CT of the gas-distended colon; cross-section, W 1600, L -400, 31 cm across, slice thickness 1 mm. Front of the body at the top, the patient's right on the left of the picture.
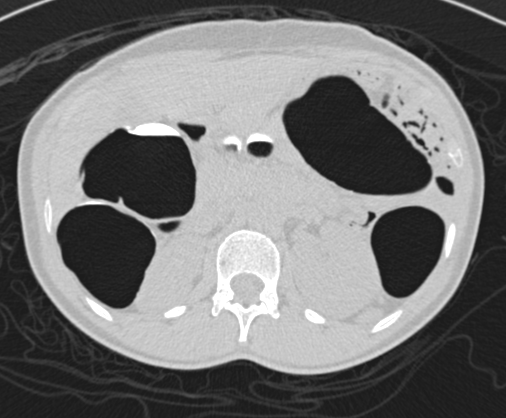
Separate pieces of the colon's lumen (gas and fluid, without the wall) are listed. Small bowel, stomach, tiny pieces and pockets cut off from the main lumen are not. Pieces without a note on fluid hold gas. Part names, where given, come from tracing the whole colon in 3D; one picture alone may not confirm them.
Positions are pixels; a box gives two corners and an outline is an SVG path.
Position: prone (lying on the front), as the fluid layers on the anterior side.
Height: about 12 cm above the iliac crests. 5 separate pieces of colon lumen.
1. Colon, on the patient's right: x1=57 y1=200 x2=154 y2=307; 4.9 cm wide; a trace of fluid.
2. Colon, on the patient's right: x1=82 y1=123 x2=194 y2=217; 5.0 cm wide; fluid fills about 5%, tagged bright, near 1340 HU, up to 9 mm deep, fluid at x1=129 y1=123 x2=178 y2=136.
3. Colon, near the midline: x1=248 y1=134 x2=271 y2=155; 1.2 cm wide; 40% of it is fluid, contrast-tagged, about 850 HU, up to 6 mm deep, fluid at x1=248 y1=134 x2=270 y2=143.
4. Colon, on the patient's left: outline M328 77H345L356 84L368 105L395 126L425 158L430 168L425 185L402 193L355 191L329 179L306 161L287 132L284 113L315 82Z; 5.1 cm wide.
5. Colon, on the patient's left: x1=371 y1=207 x2=443 y2=296; 4.2 cm wide.
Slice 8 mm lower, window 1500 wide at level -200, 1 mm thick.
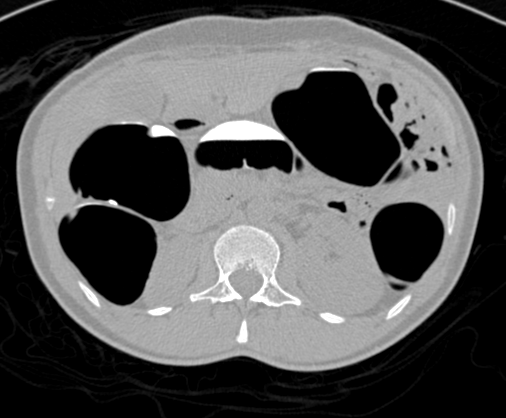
5 separate pieces of colon lumen.
1. Colon, on the patient's right: x1=59 y1=206 x2=155 y2=304; 4.8 cm wide; gas-filled; some tagged residue lies along the wall.
2. Colon, on the patient's right: x1=70 y1=121 x2=189 y2=220; 4.8 cm wide; a little fluid, tagged bright, near 1250 HU, up to 8 mm deep, fluid at x1=149 y1=125 x2=174 y2=137.
3. Colon, near the midline: x1=196 y1=120 x2=291 y2=172; 2.7 cm wide; fluid fills about 35%, contrast-tagged, about 870 HU, up to 14 mm deep, fluid at x1=201 y1=120 x2=283 y2=142.
4. Colon, on the patient's left: outline M317 67L346 68L355 74L398 143V156L374 184L348 182L319 169L276 122L272 110L275 98L299 89Z; 5.4 cm wide; under 5% fluid, tagged (390 HU), up to 4 mm deep, fluid at x1=312 y1=67 x2=344 y2=72.
5. Colon, on the patient's left: x1=370 y1=203 x2=442 y2=281; 4.2 cm wide.
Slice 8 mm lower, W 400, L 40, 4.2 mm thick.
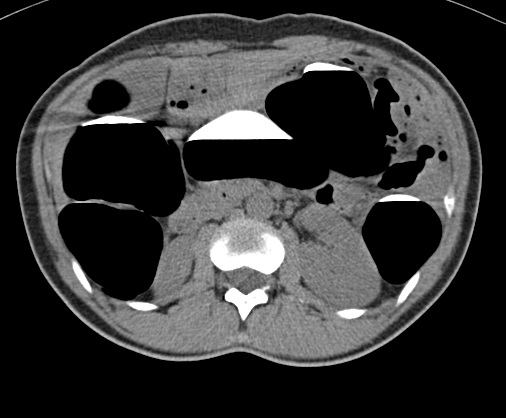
The open lumen of the colon shows in 6 places.
1. Colon, on the patient's right: x1=60 y1=205 x2=160 y2=291; 4.4 cm wide.
2. Colon, on the patient's right: x1=64 y1=116 x2=182 y2=213; 5.1 cm wide; 5% of it is fluid, tagged (850 HU), up to 7 mm deep, fluid at x1=86 y1=116 x2=142 y2=126.
3. Colon, on the patient's right: x1=98 y1=85 x2=121 y2=106; 1.2 cm wide.
4. Colon, across the midline: x1=185 y1=113 x2=322 y2=186; 3.8 cm wide; fluid fills about 30%, tagged bright, near 850 HU, up to 18 mm deep, fluid at x1=190 y1=113 x2=289 y2=142.
5. Colon, on the patient's left: outline M315 63L348 68L362 81L383 139L371 159L385 151L384 161L377 168L356 173L336 168L271 117L267 109L271 93L300 81L305 69Z; 5.0 cm wide; fluid fills about 5%, tagged (840 HU), up to 7 mm deep, fluid at x1=305 y1=63 x2=349 y2=73.
6. Colon, on the patient's left: x1=364 y1=195 x2=439 y2=281; 4.3 cm wide; about 5% fluid, tagged bright, near 840 HU, up to 5 mm deep, fluid at x1=381 y1=195 x2=419 y2=202.